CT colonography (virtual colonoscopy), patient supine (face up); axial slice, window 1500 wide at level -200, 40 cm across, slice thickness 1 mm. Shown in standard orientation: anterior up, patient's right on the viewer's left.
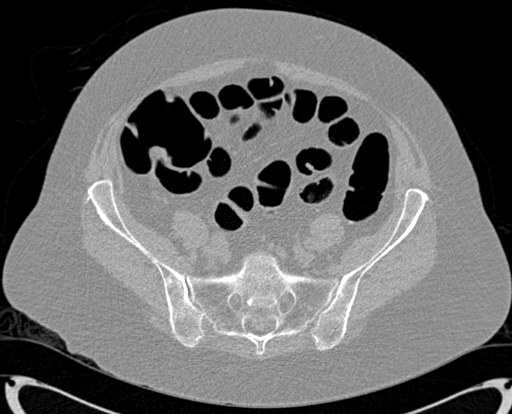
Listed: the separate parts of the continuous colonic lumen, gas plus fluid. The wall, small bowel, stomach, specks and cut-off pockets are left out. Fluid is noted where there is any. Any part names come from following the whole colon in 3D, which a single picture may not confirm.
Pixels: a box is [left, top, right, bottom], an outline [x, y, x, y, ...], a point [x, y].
Height: about 5 cm below the iliac crests. Colon lumen: 5 pieces.
1. Cecum near the ascending colon, on the patient's right: outline [159, 90, 167, 103, 176, 98, 182, 100, 201, 125, 203, 140, 209, 139, 210, 148, 203, 158, 190, 166, 177, 166, 165, 147, 154, 144, 147, 149, 149, 169, 136, 172, 126, 163, 121, 136, 126, 127, 135, 138, 139, 137, 137, 125, 128, 119, 145, 98]; 3.5 cm wide.
2. Sigmoid colon, near the midline: [215, 203, 241, 229]; 1.5 cm wide.
3. Sigmoid colon, near the midline: [229, 187, 252, 210]; 1.4 cm wide.
4. Sigmoid colon, near the midline: [257, 161, 290, 205]; 1.8 cm wide.
5. Junction of the sigmoid and descending colon, on the patient's left: [343, 133, 388, 220]; 2.7 cm wide.